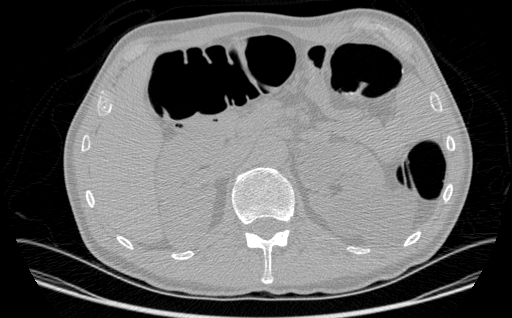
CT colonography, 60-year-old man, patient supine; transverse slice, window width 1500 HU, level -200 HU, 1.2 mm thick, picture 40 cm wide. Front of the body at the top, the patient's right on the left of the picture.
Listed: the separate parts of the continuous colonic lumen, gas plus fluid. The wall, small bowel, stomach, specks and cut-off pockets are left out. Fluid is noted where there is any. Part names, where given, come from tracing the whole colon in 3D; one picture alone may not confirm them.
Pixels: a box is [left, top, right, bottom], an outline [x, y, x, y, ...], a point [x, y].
The slice lies about 12 cm above the iliac crests. The open lumen of the colon shows in 4 places.
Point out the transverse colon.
Near the midline, [245, 35, 295, 86], 3.6 cm wide; on the patient's left, [331, 44, 400, 96], 3.0 cm wide.
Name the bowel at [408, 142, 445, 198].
Descending colon, 2.8 cm wide.
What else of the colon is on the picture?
Hepatic flexure, on the patient's right, [148, 46, 258, 118], 3.9 cm wide.
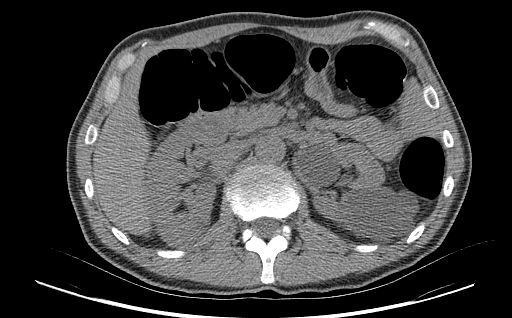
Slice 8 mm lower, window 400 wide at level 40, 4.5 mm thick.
Colon lumen: 4 pieces.
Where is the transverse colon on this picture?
Near the midline, [226, 35, 293, 91], 4.0 cm wide; on the patient's left, [338, 46, 404, 104], 3.4 cm wide.
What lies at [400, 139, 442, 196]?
Descending colon, 3.2 cm wide.
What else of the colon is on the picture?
Hepatic flexure running into the ascending colon, on the patient's right, [140, 50, 242, 123], 4.4 cm wide.
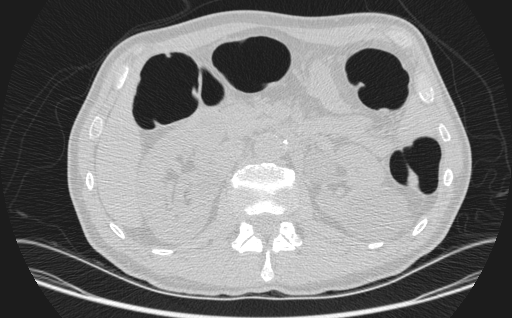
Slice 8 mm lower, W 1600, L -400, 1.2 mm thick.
5 separate pieces of colon lumen.
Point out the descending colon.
On the patient's left, outline [421, 138, 432, 139, 440, 150, 436, 187, 428, 193, 421, 190, 419, 176, 407, 162, 405, 163, 407, 171, 405, 183, 399, 182, 393, 176, 390, 168, 390, 159, 396, 151, 402, 153, 405, 148, 412, 147, 414, 142], 2.4 cm wide.
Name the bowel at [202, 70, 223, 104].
Hepatic flexure, 1.6 cm wide.
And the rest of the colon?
Hepatic flexure running into the ascending colon, on the patient's right, [133, 53, 197, 128], 4.2 cm wide.
Transverse colon, near the midline, [212, 37, 289, 92], 3.7 cm wide.
Transverse colon, on the patient's left, [346, 49, 408, 108], 3.3 cm wide.